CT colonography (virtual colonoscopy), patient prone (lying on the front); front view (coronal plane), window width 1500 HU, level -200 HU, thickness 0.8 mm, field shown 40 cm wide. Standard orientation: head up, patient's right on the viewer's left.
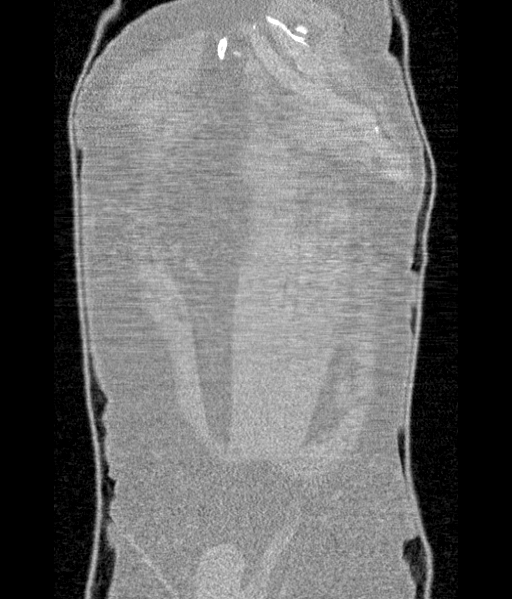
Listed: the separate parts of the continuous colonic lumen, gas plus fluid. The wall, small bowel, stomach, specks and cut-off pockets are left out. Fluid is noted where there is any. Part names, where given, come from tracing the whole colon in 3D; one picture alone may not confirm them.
Boxes give (left top right bottom), outlines (x y x y ...) and points (x y), in pixels.
One piece of colon lumen.
1. Junction of the sigmoid and descending colon, on the patient's left: (337 385 351 399); 0.7 cm wide; fluid-filled, almost no gas, untagged (60 HU).